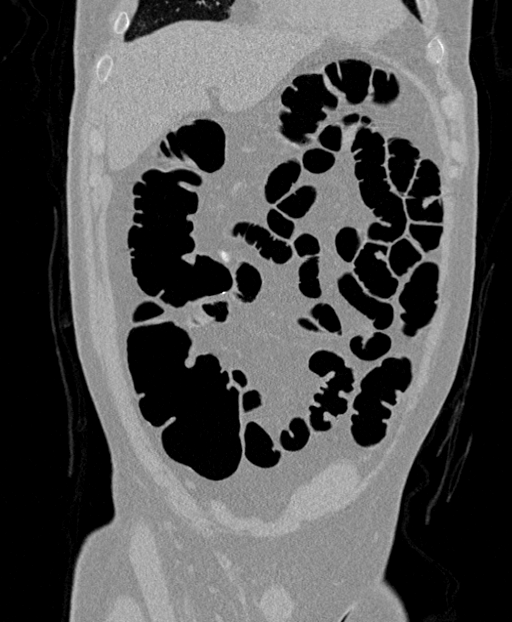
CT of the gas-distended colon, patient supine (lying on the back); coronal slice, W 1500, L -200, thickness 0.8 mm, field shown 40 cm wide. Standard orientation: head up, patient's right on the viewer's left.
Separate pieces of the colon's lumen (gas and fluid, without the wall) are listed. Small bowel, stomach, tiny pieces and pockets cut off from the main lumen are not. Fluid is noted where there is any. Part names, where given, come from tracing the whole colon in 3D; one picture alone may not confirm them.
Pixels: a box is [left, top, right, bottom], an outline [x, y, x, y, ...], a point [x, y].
The open lumen of the colon shows in 10 places.
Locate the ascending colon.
Stretch from the ascending colon to the cecum, on the patient's right, outline [168, 322, 184, 331, 190, 340, 184, 366, 189, 369, 198, 357, 211, 355, 218, 361, 219, 372, 227, 373, 225, 388, 234, 387, 238, 392, 240, 457, 236, 468, 222, 479, 209, 479, 167, 453, 162, 433, 176, 420, 174, 415, 154, 425, 141, 411, 139, 403, 146, 395, 135, 388, 127, 340, 134, 328], 5.1 cm wide; on the patient's right, [134, 302, 163, 321], 1.3 cm wide.
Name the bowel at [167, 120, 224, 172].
Hepatic flexure, 3.1 cm wide.
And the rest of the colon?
Transverse colon, on the patient's right, outline [149, 170, 186, 170, 199, 177, 198, 184, 180, 179, 176, 182, 197, 199, 195, 211, 185, 215, 192, 223, 188, 235, 194, 245, 180, 258, 193, 265, 197, 255, 207, 256, 223, 265, 231, 278, 228, 289, 175, 306, 161, 298, 163, 288, 151, 295, 139, 285, 132, 268, 135, 256, 131, 253, 135, 248, 129, 247, 128, 238, 132, 226, 143, 226, 134, 220, 136, 213, 144, 212, 135, 208, 135, 199, 142, 197, 133, 190, 138, 182, 146, 184, 143, 175], 3.8 cm wide.
Transverse colon near the left colic (splenic) flexure, on the patient's left, outline [313, 74, 321, 75, 324, 87, 336, 98, 336, 105, 329, 107, 323, 104, 320, 110, 325, 117, 316, 121, 314, 131, 303, 134, 304, 142, 302, 139, 293, 140, 282, 132, 284, 123, 280, 118, 281, 115, 292, 112, 283, 104, 282, 95, 287, 87, 294, 91, 298, 90, 293, 83, 294, 79], 2.4 cm wide.
Sigmoid colon, on the patient's left, outline [322, 350, 340, 358, 343, 365, 350, 370, 353, 380, 350, 383, 352, 387, 350, 390, 339, 389, 337, 391, 337, 396, 346, 401, 345, 411, 334, 415, 325, 410, 322, 413, 322, 420, 329, 422, 329, 427, 316, 429, 311, 422, 312, 413, 309, 407, 319, 408, 322, 405, 315, 400, 314, 396, 316, 393, 324, 394, 324, 390, 320, 387, 326, 389, 328, 387, 326, 382, 332, 379, 336, 373, 332, 369, 321, 376, 310, 369, 311, 357], 1.7 cm wide.
Left colic (splenic) flexure, on the patient's left, outline [348, 59, 362, 61, 370, 68, 366, 88, 367, 92, 358, 102, 350, 101, 346, 97, 346, 93, 332, 83, 325, 70, 327, 66, 334, 63, 336, 74, 341, 81, 342, 72, 340, 63], 2.1 cm wide.
Sigmoid colon, on the patient's left, outline [389, 358, 407, 359, 410, 379, 403, 391, 394, 389, 394, 404, 379, 401, 390, 412, 387, 418, 381, 419, 385, 424, 384, 436, 375, 443, 361, 445, 354, 438, 351, 428, 352, 415, 359, 414, 354, 408, 354, 401, 362, 391, 362, 380], 2.5 cm wide.
Left colic (splenic) flexure, on the patient's left, [373, 70, 398, 102], 1.6 cm wide.
Descending colon, on the patient's left, [399, 262, 437, 335], 2.5 cm wide.